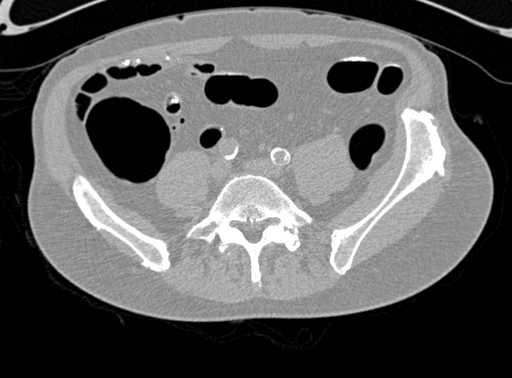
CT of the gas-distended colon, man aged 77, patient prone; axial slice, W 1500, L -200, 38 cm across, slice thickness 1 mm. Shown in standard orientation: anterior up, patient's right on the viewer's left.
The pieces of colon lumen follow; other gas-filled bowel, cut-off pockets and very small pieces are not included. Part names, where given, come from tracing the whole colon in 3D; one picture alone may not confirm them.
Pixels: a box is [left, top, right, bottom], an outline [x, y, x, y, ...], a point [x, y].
The slice lies about 3 cm below the top of the iliac crests. The open lumen of the colon shows in 5 places.
1. Colon, on the patient's right: [86, 98, 169, 182]; 5.2 cm wide; gas only.
2. Colon, near the midline: [205, 76, 277, 106]; 2.0 cm wide; gas-filled; some tagged residue lies along the wall.
3. Colon, on the patient's left: [327, 62, 377, 92]; 2.2 cm wide; gas, with bright residue at its wall.
4. Colon, on the patient's left: [349, 125, 383, 168]; 2.0 cm wide; filled with gas.
5. Colon, on the patient's left: [378, 67, 401, 93]; 1.5 cm wide; filled with gas.
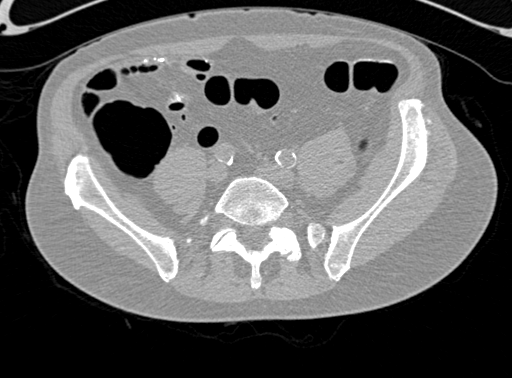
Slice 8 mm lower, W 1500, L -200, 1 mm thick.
The open lumen of the colon shows in 5 places.
1. Colon, on the patient's right: [93, 101, 171, 177]; 4.5 cm wide; gas only.
2. Colon, near the midline: [205, 76, 229, 104]; 1.7 cm wide; filled with gas.
3. Colon, near the midline: [234, 79, 278, 108]; 1.9 cm wide; filled with gas.
4. Colon, on the patient's left: [325, 62, 348, 91]; 1.7 cm wide; no fluid.
5. Colon, on the patient's left: [354, 62, 397, 91]; 1.9 cm wide; gas-filled; some tagged residue lies along the wall.
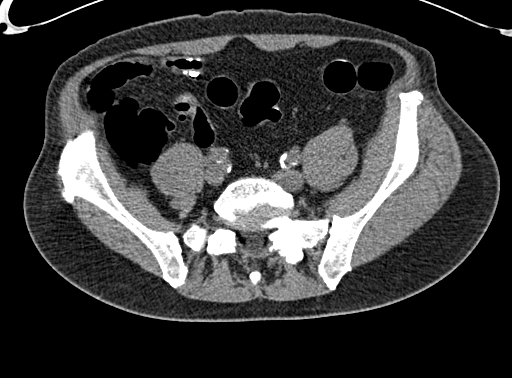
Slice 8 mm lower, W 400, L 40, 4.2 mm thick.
The open lumen of the colon shows in 5 places.
1. Colon, on the patient's right: [106, 108, 164, 161]; 3.0 cm wide; no fluid.
2. Colon, near the midline: [209, 79, 235, 104]; 1.9 cm wide; gas-filled, no fluid.
3. Colon, near the midline: [241, 83, 279, 120]; 1.8 cm wide; gas-filled, no fluid.
4. Colon, on the patient's left: [325, 62, 354, 91]; 2.1 cm wide; filled with gas.
5. Colon, on the patient's left: [359, 64, 390, 88]; 1.8 cm wide; filled with gas.